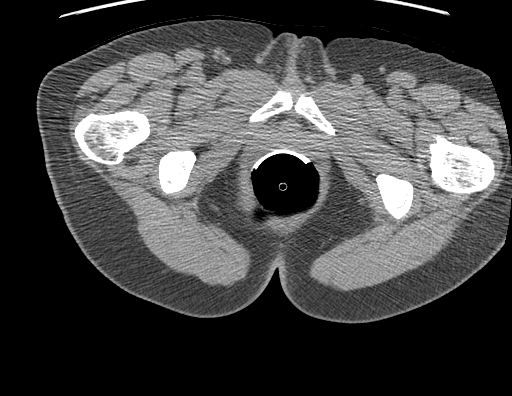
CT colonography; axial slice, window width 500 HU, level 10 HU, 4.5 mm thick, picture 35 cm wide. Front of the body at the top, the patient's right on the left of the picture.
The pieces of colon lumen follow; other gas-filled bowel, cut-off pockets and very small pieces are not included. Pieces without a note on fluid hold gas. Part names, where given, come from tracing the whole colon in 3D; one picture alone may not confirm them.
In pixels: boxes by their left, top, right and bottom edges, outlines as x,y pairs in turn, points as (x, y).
Position: prone (face down), as the fluid layers on the front side.
Level: about 17 cm below the iliac crests. One piece of colon lumen.
1. Rectum: (l=253, t=150, r=317, b=210); 4.0 cm wide; 10% of it is fluid, tagged (740 HU), fluid at (l=256, t=150, r=309, b=167).
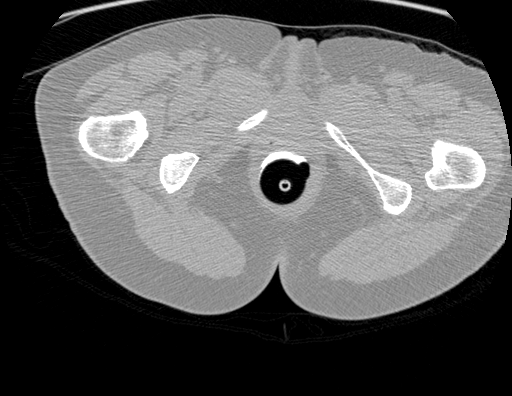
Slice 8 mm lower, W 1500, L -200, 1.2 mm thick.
One piece of colon lumen.
1. Rectum: (l=261, t=150, r=308, b=203); 2.9 cm wide; fluid fills about 25%, contrast-tagged, about 910 HU, up to 12 mm deep, fluid at (l=262, t=150, r=306, b=167).
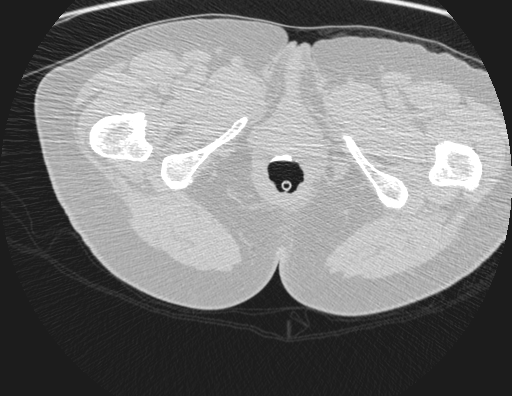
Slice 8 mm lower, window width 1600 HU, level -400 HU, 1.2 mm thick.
The open lumen of the colon shows in one place.
1. Rectum: outline (283,155,289,156,292,159,291,162,297,164,302,172,302,180,296,185,295,189,290,192,289,191,292,187,292,183,288,179,284,179,280,183,280,187,283,190,280,191,275,182,269,177,270,175,268,167,272,162,272,159); 1.7 cm wide; about 15% fluid, contrast-tagged, about 780 HU, up to 5 mm deep, fluid at (l=272, t=155, r=292, b=162).